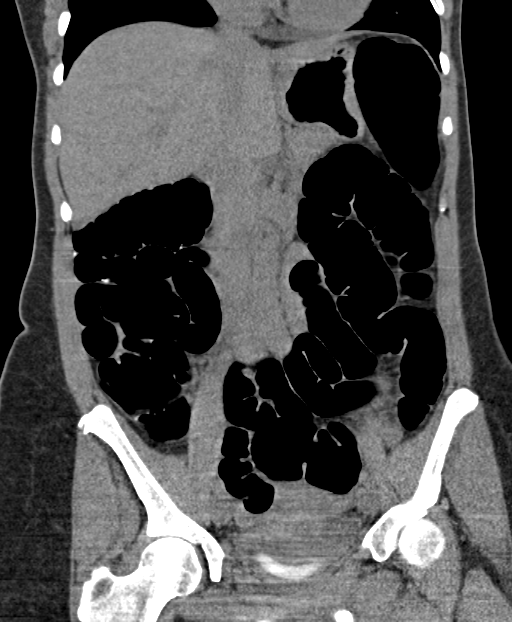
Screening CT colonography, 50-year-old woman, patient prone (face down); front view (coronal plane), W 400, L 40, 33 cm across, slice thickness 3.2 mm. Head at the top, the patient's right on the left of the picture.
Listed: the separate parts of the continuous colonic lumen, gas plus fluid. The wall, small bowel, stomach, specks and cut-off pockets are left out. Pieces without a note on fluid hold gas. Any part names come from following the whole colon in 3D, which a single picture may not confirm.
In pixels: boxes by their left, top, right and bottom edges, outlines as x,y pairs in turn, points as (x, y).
The open lumen of the colon shows in 8 places.
1. Hepatic flexure running into the ascending colon, on the patient's right: outline (184,180,195,181,197,194,202,195,203,188,208,194,209,221,202,223,197,241,186,244,181,239,172,249,141,239,129,255,114,249,110,251,112,255,99,254,100,261,112,262,105,277,79,277,75,257,82,253,75,247,76,233,89,225,96,226,100,217,134,195,161,186,173,191,176,183); 3.5 cm wide; gas, with bright residue at its wall.
2. Cecum, on the patient's right: (l=100, t=357, r=171, b=405); 2.9 cm wide.
3. Ascending colon running into the cecum, on the patient's right: (l=153, t=341, r=185, b=371); 1.5 cm wide.
4. Cecum, on the patient's right: outline (181,402,184,402,187,409,186,426,183,432,179,435,158,435,154,428,158,426,158,423,166,414); 1.5 cm wide.
5. Sigmoid colon, on the patient's left: outline (278,420,301,428,311,427,311,445,320,443,320,431,324,431,336,448,342,448,343,442,331,427,344,428,359,462,354,483,340,492,317,485,307,478,307,460,300,462,300,474,293,477,263,469,255,460,253,445,260,431); 3.1 cm wide.
6. Sigmoid colon, on the patient's left: outline (344,146,361,147,381,161,385,176,400,178,425,214,429,261,406,269,411,250,383,246,385,237,375,233,378,223,368,227,359,216,356,191,346,202,348,213,329,211,341,219,335,230,350,220,368,234,368,247,391,276,393,301,374,319,408,307,430,313,438,326,444,358,440,385,432,402,422,402,426,410,413,426,401,415,409,338,401,338,397,351,372,350,338,303,353,285,339,292,330,288,311,240,299,229,300,206,309,198,306,175); 3.1 cm wide.
7. Descending colon running into the splenic flexure, on the patient's left: (l=354, t=39, r=438, b=182); 5.0 cm wide.
8. Sigmoid colon, on the patient's left: (l=404, t=275, r=428, b=294); 1.2 cm wide.